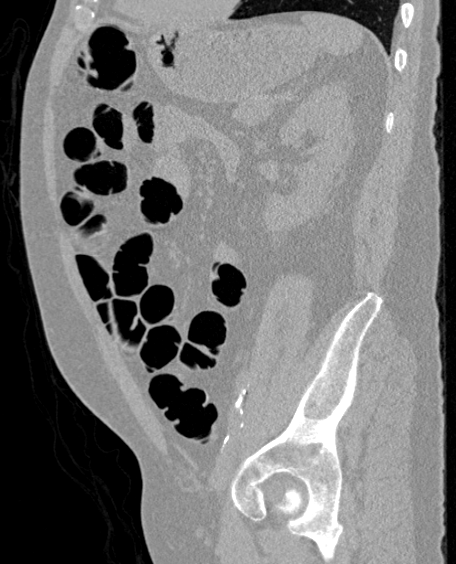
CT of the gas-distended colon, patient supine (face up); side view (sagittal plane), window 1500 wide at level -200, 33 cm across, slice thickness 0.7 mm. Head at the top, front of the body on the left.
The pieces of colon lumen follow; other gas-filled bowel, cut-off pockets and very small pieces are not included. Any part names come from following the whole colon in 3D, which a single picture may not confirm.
Positions are pixels; a box gives two corners and an outline is an SVG path.
The plane lies 7 cm left of the midline. Colon lumen: 2 pieces.
1. Transverse colon: x1=89 y1=26 x2=135 y2=88; 2.6 cm wide; gas-filled, no fluid.
2. Sigmoid colon: outline M164 374L175 377L181 384L178 387L181 392L190 389L202 391L204 393L202 407L209 404L214 406L216 417L205 436L189 437L180 433L176 428L180 419L176 417L170 420L165 414L169 407L167 405L160 407L153 399L149 392L150 383L155 376Z; 2.3 cm wide; gas-filled, no fluid.